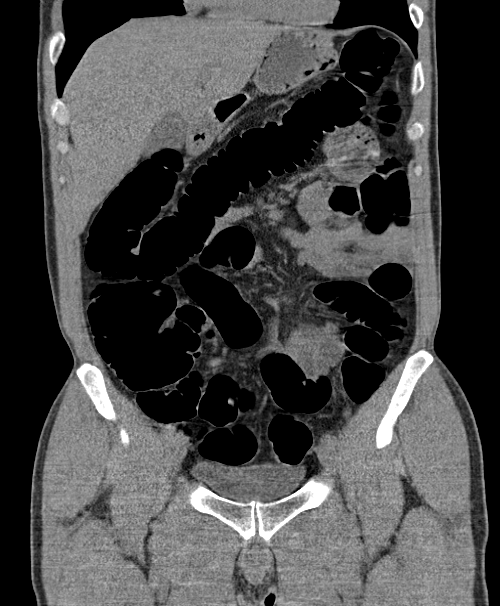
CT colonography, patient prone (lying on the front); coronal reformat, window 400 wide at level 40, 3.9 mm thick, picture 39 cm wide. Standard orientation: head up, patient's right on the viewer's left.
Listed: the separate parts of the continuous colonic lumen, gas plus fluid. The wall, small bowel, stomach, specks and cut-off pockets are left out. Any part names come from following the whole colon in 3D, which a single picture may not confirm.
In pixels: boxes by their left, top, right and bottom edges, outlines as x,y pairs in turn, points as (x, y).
The open lumen of the colon shows in 12 places.
Transverse colon, across the midline, at outline (341,79,363,97,357,117,322,128,319,138,311,138,310,154,299,163,291,160,293,169,282,166,274,173,268,167,259,183,248,179,212,216,200,250,186,253,172,272,163,271,159,279,137,272,118,275,118,269,106,274,104,263,98,269,89,264,86,250,99,213,142,164,152,161,174,180,148,221,125,228,139,233,127,251,135,257,145,234,163,219,182,220,181,201,194,200,187,191,194,176,203,166,209,169,212,159,219,161,220,152,227,156,232,139,243,141,248,131,269,124,285,128,284,117,298,102): 3.5 cm wide, gas only. Cecum, on the patient's right, at outline (136,283,143,287,147,284,144,290,157,299,165,298,165,287,173,293,174,306,158,324,157,337,165,331,172,333,178,323,198,338,198,344,184,350,191,364,183,375,160,386,134,389,97,346,96,339,106,341,109,337,106,333,95,334,92,328,106,322,109,316,91,320,89,308,98,306,98,300,110,287): 4.2 cm wide, no fluid. Transverse colon running into the right colic (hepatic) flexure, on the patient's right, at outline (164,153,172,153,178,158,180,166,177,170,154,158,156,155): 1.0 cm wide, gas-filled, no fluid. Sigmoid colon, on the patient's right, at (l=200, t=377, r=234, b=425): 2.1 cm wide, no fluid. Sigmoid colon, near the midline, at (l=201, t=429, r=255, b=463): 2.3 cm wide, gas-filled, no fluid. Sigmoid colon, on the patient's left, at (l=269, t=417, r=310, b=463): 2.7 cm wide, gas only. Left colic (splenic) flexure, on the patient's left, at outline (367,31,372,32,381,41,390,39,396,42,398,49,393,55,384,48,379,53,382,57,392,59,391,62,389,65,385,65,382,62,376,63,373,69,377,73,364,68,344,69,341,65,341,57,346,44,348,42,360,43,365,41,366,39,359,35): 2.1 cm wide, filled with gas. Sigmoid colon, on the patient's left, at outline (351,357,366,366,375,365,383,372,380,382,374,384,369,389,367,395,362,399,357,399,353,396,361,394,363,392,362,390,352,387,347,388,345,386,343,364,346,359): 2.0 cm wide, gas only. Left colic (splenic) flexure, on the patient's left, at outline (348,74,360,75,371,78,377,82,377,86,375,89,369,90,346,77,346,75): 0.9 cm wide, no fluid. Descending colon, on the patient's left, at (l=361, t=172, r=408, b=229): 2.4 cm wide, gas-filled, no fluid. Sigmoid-descending junction, on the patient's left, at (l=383, t=328, r=396, b=338): 0.7 cm wide, no fluid. Descending colon, on the patient's left, at (l=384, t=107, r=394, b=119): 0.7 cm wide, no fluid.